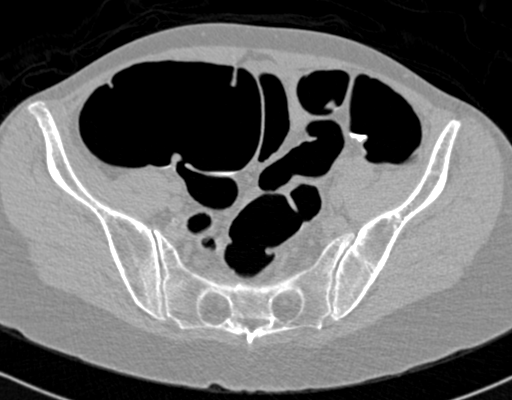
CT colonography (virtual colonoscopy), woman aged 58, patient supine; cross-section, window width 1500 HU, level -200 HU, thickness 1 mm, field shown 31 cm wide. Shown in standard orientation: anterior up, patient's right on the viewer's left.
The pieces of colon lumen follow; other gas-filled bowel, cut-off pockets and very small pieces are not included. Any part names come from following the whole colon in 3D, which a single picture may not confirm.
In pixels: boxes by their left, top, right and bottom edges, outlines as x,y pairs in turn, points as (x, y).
Height: about 7 cm below the iliac crests. 5 separate pieces of colon lumen.
1. Colon, on the patient's right: (l=79, t=61, r=260, b=208); 5.7 cm wide; under 5% fluid, tagged bright, near 440 HU, up to 3 mm deep, fluid at (l=218, t=170, r=232, b=174).
2. Colon, on the patient's right: (l=188, t=214, r=209, b=231); 0.9 cm wide; no fluid.
3. Colon, near the midline: outline (301,185,316,189,320,200,317,212,304,219,284,240,266,246,263,251,272,258,255,273,239,273,231,267,225,254,233,242,230,228,241,211,259,197,279,195,297,213,299,210,291,192); 3.0 cm wide; filled with gas.
4. Colon, on the patient's left: (l=297, t=71, r=348, b=114); 2.0 cm wide; no fluid.
5. Colon, on the patient's left: (l=348, t=75, r=420, b=168); 3.4 cm wide; under 5% fluid, contrast-tagged, about 1220 HU, fluid at (l=348, t=127, r=365, b=139).